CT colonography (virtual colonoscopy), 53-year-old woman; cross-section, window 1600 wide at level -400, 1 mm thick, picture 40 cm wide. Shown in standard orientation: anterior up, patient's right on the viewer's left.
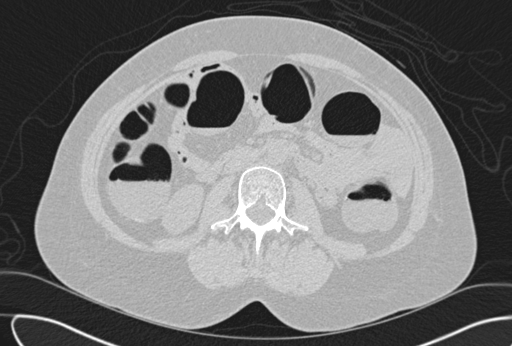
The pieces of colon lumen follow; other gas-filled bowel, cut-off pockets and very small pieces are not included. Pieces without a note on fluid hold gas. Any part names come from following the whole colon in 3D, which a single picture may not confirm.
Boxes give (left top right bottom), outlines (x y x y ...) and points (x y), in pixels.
Patient supine: fluid settles along the posterior wall.
Level: about 4 cm above the iliac crests. The open lumen of the colon shows in 9 places.
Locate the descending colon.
On the patient's left, (348 185 391 227), 2.8 cm wide, 70% of it is fluid, not tagged, about 20 HU, up to 25 mm deep, fluid at (350 196 391 227).
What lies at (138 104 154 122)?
Right colic (hepatic) flexure, 0.7 cm wide.
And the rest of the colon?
Ascending colon near the right colic (hepatic) flexure, on the patient's right, (109 145 170 222), 4.3 cm wide, 65% of it is fluid, untagged (20 HU), up to 35 mm deep, fluid at (109 178 170 222).
Right colic (hepatic) flexure, on the patient's right, (113 143 128 161), 0.9 cm wide.
Right colic (hepatic) flexure, on the patient's right, (120 112 146 138), 1.7 cm wide.
Cecum, on the patient's right, (165 84 188 106), 1.6 cm wide.
Cecum, on the patient's right, (188 71 243 135), 3.7 cm wide, about 10% fluid, not tagged, about 40 HU, up to 8 mm deep, fluid at (192 126 224 135).
Transverse colon, near the midline, (262 64 310 122), 3.3 cm wide.
Transverse colon, on the patient's left, (322 92 379 152), 4.3 cm wide, about 30% fluid, untagged (30 HU), up to 16 mm deep, fluid at (326 132 376 152).